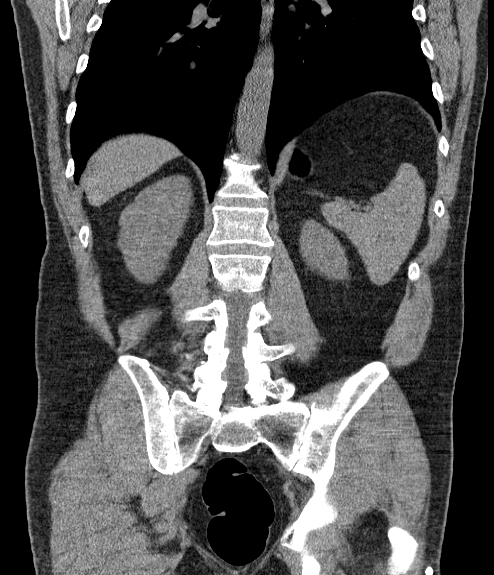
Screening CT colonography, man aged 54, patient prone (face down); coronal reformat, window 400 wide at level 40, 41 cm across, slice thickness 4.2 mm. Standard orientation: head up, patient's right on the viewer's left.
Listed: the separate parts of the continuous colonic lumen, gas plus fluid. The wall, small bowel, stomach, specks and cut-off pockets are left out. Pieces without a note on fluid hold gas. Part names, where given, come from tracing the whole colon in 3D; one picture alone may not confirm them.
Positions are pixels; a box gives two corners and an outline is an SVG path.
One piece of colon lumen.
1. Rectum, near the midline: x1=203 y1=460 x2=273 y2=563; 4.2 cm wide.